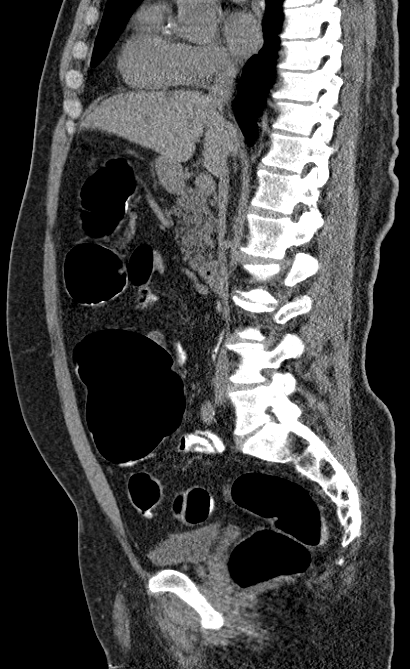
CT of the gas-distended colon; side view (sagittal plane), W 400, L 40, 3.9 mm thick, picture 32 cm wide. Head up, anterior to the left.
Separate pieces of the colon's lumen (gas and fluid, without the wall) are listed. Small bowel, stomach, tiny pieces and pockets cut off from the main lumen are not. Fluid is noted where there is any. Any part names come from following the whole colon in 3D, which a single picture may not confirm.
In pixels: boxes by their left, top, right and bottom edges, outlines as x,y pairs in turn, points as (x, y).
Position: supine (lying on the back), as the fluid layers on the back side.
The plane lies 2 cm right of the midline. The open lumen of the colon shows in 7 places.
Transverse colon at (l=65, t=245, r=123, b=302): 3.9 cm wide. Cecum at (l=80, t=330, r=183, b=461): 7.1 cm wide. Transverse colon running into the right colic (hepatic) flexure at (l=82, t=162, r=132, b=234): 3.2 cm wide. Sigmoid colon at (l=130, t=474, r=157, b=508): 1.9 cm wide. Sigmoid colon at (l=188, t=490, r=207, b=521): 1.5 cm wide. Rectum at (l=231, t=532, r=308, b=584): 3.4 cm wide. Rectosigmoid region at outline (247,474,279,478,302,490,317,516,321,516,329,527,330,538,325,542,305,542,277,525,280,519,278,514,264,515,239,504,233,496,233,488,237,480): 3.0 cm wide, fluid fills about 5%, untagged (60 HU), up to 11 mm deep, fluid at (l=317, t=516, r=330, b=542).